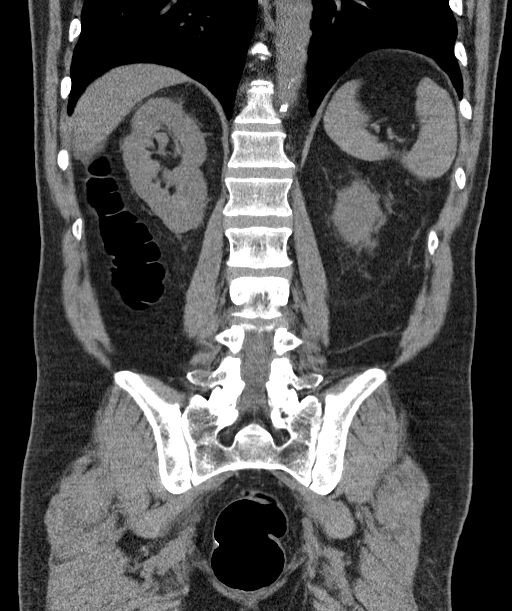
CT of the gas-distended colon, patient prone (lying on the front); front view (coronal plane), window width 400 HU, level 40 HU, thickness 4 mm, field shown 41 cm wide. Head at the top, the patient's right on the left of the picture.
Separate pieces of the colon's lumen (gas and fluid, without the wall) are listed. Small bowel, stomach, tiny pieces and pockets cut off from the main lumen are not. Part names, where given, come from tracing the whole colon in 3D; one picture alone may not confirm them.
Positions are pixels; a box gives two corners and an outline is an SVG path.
4 separate pieces of colon lumen.
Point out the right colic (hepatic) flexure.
On the patient's right, x1=92 y1=164 x2=104 y2=174, 0.8 cm wide, no fluid.
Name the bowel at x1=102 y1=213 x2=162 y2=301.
Ascending colon, 2.7 cm wide, filled with gas.
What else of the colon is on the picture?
Ascending colon near the right colic (hepatic) flexure, on the patient's right, x1=90 y1=179 x2=119 y2=213, 1.4 cm wide, no fluid.
Rectum, near the midline, x1=213 y1=500 x2=284 y2=589, 4.6 cm wide, no fluid.